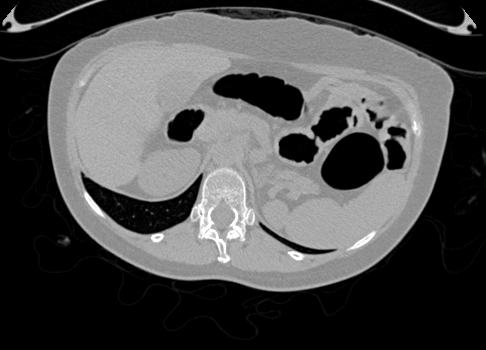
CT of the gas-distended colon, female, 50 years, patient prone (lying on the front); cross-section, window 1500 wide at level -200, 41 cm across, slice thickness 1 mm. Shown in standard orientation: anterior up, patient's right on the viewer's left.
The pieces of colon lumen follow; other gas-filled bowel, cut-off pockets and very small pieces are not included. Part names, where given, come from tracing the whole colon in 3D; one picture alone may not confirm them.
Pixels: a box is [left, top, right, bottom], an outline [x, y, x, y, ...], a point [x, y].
The slice lies about 14 cm above the iliac crests. Colon lumen: 2 pieces.
1. Colonic loop, on the patient's left: outline [252, 73, 258, 78, 266, 76, 282, 80, 284, 85, 297, 89, 302, 98, 299, 115, 293, 119, 286, 119, 280, 115, 273, 115, 240, 97, 224, 96, 213, 89, 223, 77]; 2.8 cm wide; no fluid.
2. Colonic loop, on the patient's left: [321, 133, 383, 189]; 4.1 cm wide; filled with gas.